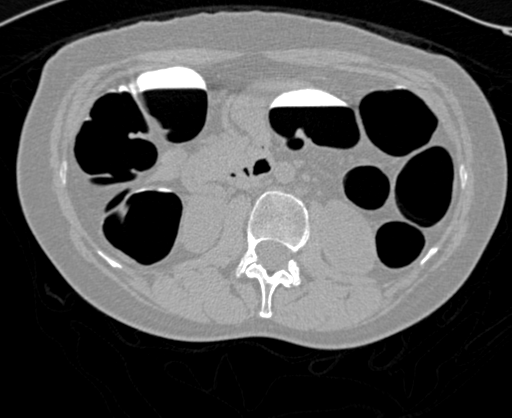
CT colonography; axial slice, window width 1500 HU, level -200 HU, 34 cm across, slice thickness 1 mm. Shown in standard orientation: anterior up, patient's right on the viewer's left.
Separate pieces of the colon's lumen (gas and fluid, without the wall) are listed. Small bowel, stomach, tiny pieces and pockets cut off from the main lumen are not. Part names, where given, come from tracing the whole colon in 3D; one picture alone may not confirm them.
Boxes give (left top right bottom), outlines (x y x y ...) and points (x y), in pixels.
The fluid lies against the front wall of the bowel, so the patient is prone (face down).
Height: about 8 cm above the top of the iliac crests. Colon lumen: 8 pieces.
1. Colonic loop, on the patient's right: outline (170 67 191 69 204 83 206 110 200 130 187 140 169 140 171 129 163 127 150 113 142 91 134 93 131 97 146 131 129 131 127 137 150 142 156 151 155 161 142 170 130 168 134 175 131 179 94 182 95 178 113 176 109 172 86 172 74 148 84 122 92 120 90 112 95 102 111 89 135 83 145 72); 3.9 cm wide; fluid fills about 15%, tagged (790 HU), up to 19 mm deep, fluid at (111 67 205 95).
2. Colonic loop, on the patient's right: (103 191 181 264); 3.6 cm wide; gas-filled; some tagged residue lies along the wall.
3. Colonic loop, on the patient's right: (106 190 127 210); 0.4 cm wide; filled with gas.
4. Colonic loop, on the patient's left: (269 89 358 149); 3.2 cm wide; fluid fills about 25%, tagged (800 HU), up to 14 mm deep, fluid at (271 89 347 109).
5. Colonic loop, on the patient's left: (345 166 388 208); 2.7 cm wide; gas only.
6. Colonic loop, on the patient's left: (359 86 437 155); 4.1 cm wide; gas-filled, no fluid.
7. Colonic loop, on the patient's left: (376 222 424 267); 2.9 cm wide; filled with gas.
8. Colonic loop, on the patient's left: (396 147 452 226); 3.6 cm wide; no fluid.
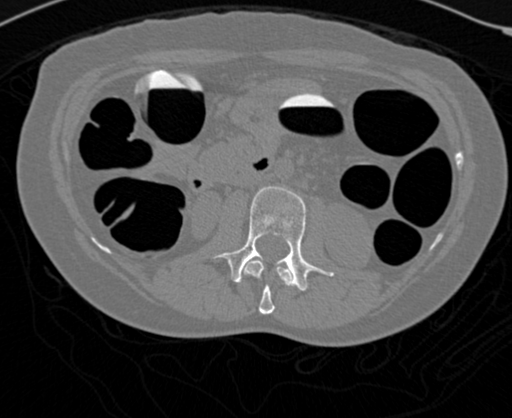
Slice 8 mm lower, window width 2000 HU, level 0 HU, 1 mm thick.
The open lumen of the colon shows in 8 places.
1. Colonic loop, on the patient's right: (79 98 151 168); 2.8 cm wide; filled with gas.
2. Colonic loop, on the patient's right: (95 177 184 250); 3.3 cm wide; no fluid.
3. Colonic loop, on the patient's right: (135 70 204 143); 3.7 cm wide; 30% of it is fluid, contrast-tagged, about 740 HU, up to 16 mm deep, fluid at (135 70 201 93).
4. Colonic loop, on the patient's left: (280 94 342 134); 2.6 cm wide; about 30% fluid, tagged (830 HU), up to 11 mm deep, fluid at (280 94 333 109).
5. Colonic loop, on the patient's left: (341 166 389 208); 2.6 cm wide; no fluid.
6. Colonic loop, on the patient's left: (354 90 438 155); 4.2 cm wide; no fluid.
7. Colonic loop, on the patient's left: (374 220 420 264); 2.8 cm wide; gas only.
8. Colonic loop, on the patient's left: (393 148 451 226); 3.7 cm wide; gas-filled, no fluid.
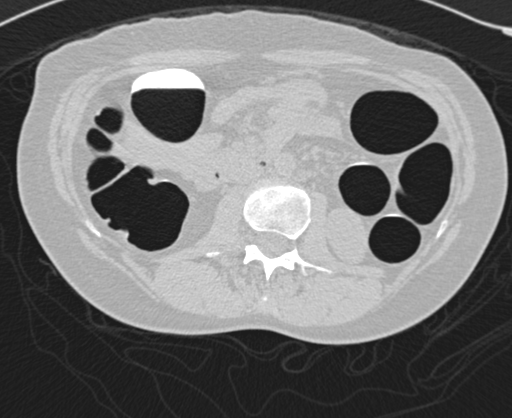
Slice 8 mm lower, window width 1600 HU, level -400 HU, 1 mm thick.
The open lumen of the colon shows in 9 places.
1. Colonic loop, on the patient's right: (87 129 110 150); 1.0 cm wide; gas only.
2. Colonic loop, on the patient's right: outline (107 157 115 158 123 164 123 167 109 180 96 188 91 189 89 187 89 181 87 178 89 169 98 158); 1.6 cm wide; filled with gas.
3. Colonic loop, on the patient's right: outline (135 167 148 170 152 176 146 178 149 185 170 183 186 197 188 205 179 231 167 246 152 250 137 246 129 241 126 228 110 226 111 218 102 217 92 203 93 195); 3.9 cm wide; filled with gas.
4. Colonic loop, on the patient's right: (95 108 121 131); 1.4 cm wide; filled with gas.
5. Colonic loop, on the patient's right: (132 69 204 141); 4.4 cm wide; about 30% fluid, tagged (790 HU), up to 16 mm deep, fluid at (132 69 203 93).
6. Colonic loop, on the patient's left: (339 166 389 214); 3.0 cm wide; no fluid.
7. Colonic loop, on the patient's left: (351 91 437 153); 4.1 cm wide; no fluid.
8. Colonic loop, on the patient's left: (369 217 419 262); 2.9 cm wide; gas only.
9. Colonic loop, on the patient's left: (396 143 451 223); 3.3 cm wide; gas only.